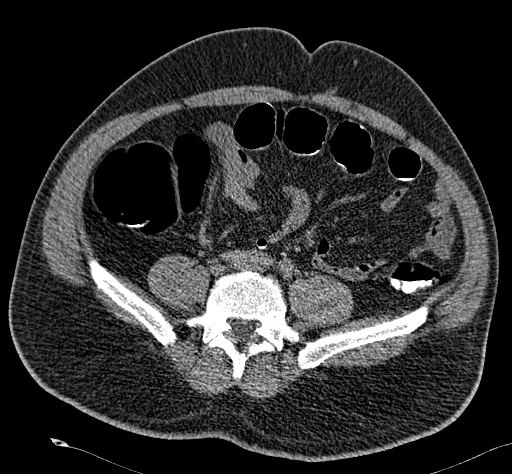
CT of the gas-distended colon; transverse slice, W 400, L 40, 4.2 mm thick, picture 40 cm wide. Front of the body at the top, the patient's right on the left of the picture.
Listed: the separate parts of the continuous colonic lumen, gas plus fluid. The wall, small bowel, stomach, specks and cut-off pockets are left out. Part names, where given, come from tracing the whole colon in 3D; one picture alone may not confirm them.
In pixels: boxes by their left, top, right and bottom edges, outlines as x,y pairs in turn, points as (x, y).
Position: supine (lying on the back), as the fluid layers on the posterior side.
The slice lies about 2 cm below the iliac crests. Colon lumen: 7 pieces.
1. Ascending colon, on the patient's right: (l=95, t=144, r=175, b=230); 4.6 cm wide; gas-filled; some tagged residue lies along the wall.
2. Ascending colon near the cecum, on the patient's right: (l=175, t=138, r=207, b=209); 2.4 cm wide; gas only.
3. Sigmoid colon, near the midline: (l=235, t=104, r=273, b=147); 2.8 cm wide; filled with gas.
4. Sigmoid colon, on the patient's left: (l=286, t=109, r=325, b=152); 2.8 cm wide; gas-filled; some tagged residue lies along the wall.
5. Sigmoid colon, on the patient's left: (l=332, t=123, r=372, b=171); 2.7 cm wide; gas, with bright residue at its wall.
6. Sigmoid colon, on the patient's left: (l=390, t=149, r=419, b=176); 2.1 cm wide; gas, with bright residue at its wall.
7. Junction of the sigmoid and descending colon, on the patient's left: outline (403,264,408,267,407,271,411,275,419,273,418,266,425,271,428,270,431,275,430,282,428,284,418,285,409,292,406,292,400,286,396,287,392,279,396,278,397,271,399,267); 1.3 cm wide; fluid fills about 50%, contrast-tagged, about 830 HU, up to 12 mm deep, fluid at (l=392, t=277, r=430, b=292).